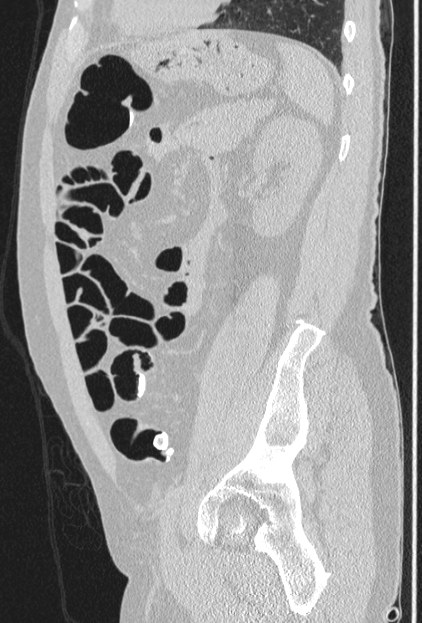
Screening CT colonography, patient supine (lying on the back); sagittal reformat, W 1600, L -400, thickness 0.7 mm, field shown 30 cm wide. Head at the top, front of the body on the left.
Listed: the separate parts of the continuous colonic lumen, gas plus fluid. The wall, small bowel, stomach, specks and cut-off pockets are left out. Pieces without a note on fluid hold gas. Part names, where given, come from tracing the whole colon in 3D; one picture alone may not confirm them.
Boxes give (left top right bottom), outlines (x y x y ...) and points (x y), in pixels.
The plane lies 6 cm left of the midline. The open lumen of the colon shows in 2 places.
Transverse colon at outline (106 56 126 61 148 86 151 102 143 110 137 110 131 105 133 96 128 94 120 100 128 111 126 129 110 142 81 149 67 141 68 114 79 92 83 96 89 94 81 87 84 71 92 65 100 67 99 61): 3.7 cm wide, gas, with bright residue at its wall. Sigmoid colon at outline (121 419 136 421 135 429 130 439 131 444 138 434 143 431 152 430 160 432 154 435 152 446 160 451 159 453 164 459 158 459 153 456 133 459 120 451 112 439 111 429 113 424): 1.6 cm wide, gas-filled; some tagged residue lies along the wall.